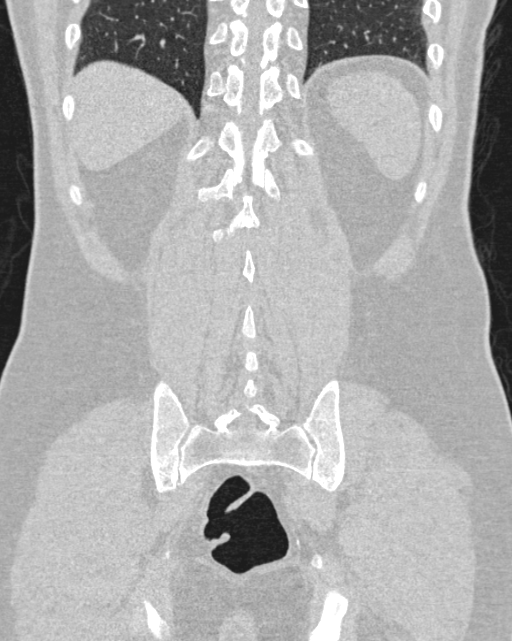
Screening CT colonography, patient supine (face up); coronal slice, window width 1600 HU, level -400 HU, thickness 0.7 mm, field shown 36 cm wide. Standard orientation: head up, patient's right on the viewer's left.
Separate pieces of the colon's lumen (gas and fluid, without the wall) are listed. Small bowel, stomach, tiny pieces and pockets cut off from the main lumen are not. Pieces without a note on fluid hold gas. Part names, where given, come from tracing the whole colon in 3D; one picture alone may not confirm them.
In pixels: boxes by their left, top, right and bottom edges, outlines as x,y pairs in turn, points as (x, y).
Colon lumen: one piece.
1. Rectum near the sigmoid colon, near the midline: outline (234,476,246,482,248,489,230,502,224,513,235,511,252,495,261,493,269,499,287,540,284,555,242,572,231,570,212,555,231,535,224,531,210,539,204,532,211,498); 3.6 cm wide.